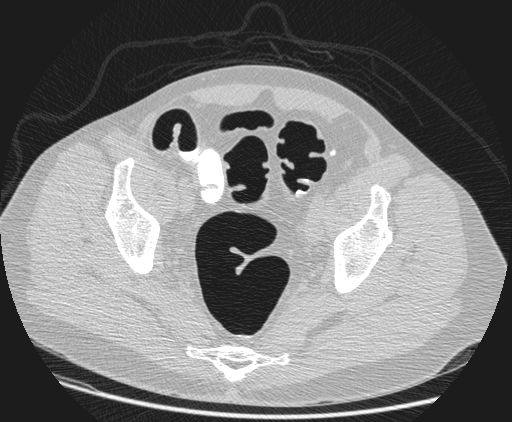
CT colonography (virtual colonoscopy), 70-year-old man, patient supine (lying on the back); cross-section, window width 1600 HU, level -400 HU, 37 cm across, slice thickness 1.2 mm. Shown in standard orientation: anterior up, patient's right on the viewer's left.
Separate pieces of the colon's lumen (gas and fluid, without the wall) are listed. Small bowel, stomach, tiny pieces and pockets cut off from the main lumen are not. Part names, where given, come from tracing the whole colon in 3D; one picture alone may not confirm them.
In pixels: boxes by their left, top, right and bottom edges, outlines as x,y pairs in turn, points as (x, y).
The slice lies about 11 cm below the iliac crests. Colon lumen: 3 pieces.
| Part | Side | Place | Width | Content |
| --- | --- | --- | --- | --- |
| sigmoid colon near the rectum | near the midline | (l=196, t=212, r=288, b=334) | 4.0 cm | no fluid |
| sigmoid colon | near the midline | (l=224, t=136, r=268, b=202) | 2.3 cm | gas only |
| sigmoid colon | on the patient's left | outline (290,121,313,127,315,137,322,140,324,146,321,152,311,150,307,154,309,158,322,158,325,169,315,181,307,177,298,177,295,181,308,187,305,193,299,195,285,182,283,175,286,171,281,165,283,163,293,170,294,163,287,157,280,157,277,153,278,144,285,143,285,139,279,137,279,134) | 2.3 cm | a little fluid, tagged bright, near 670 HU, up to 5 mm deep, fluid at (l=296, t=189, r=305, b=195) |